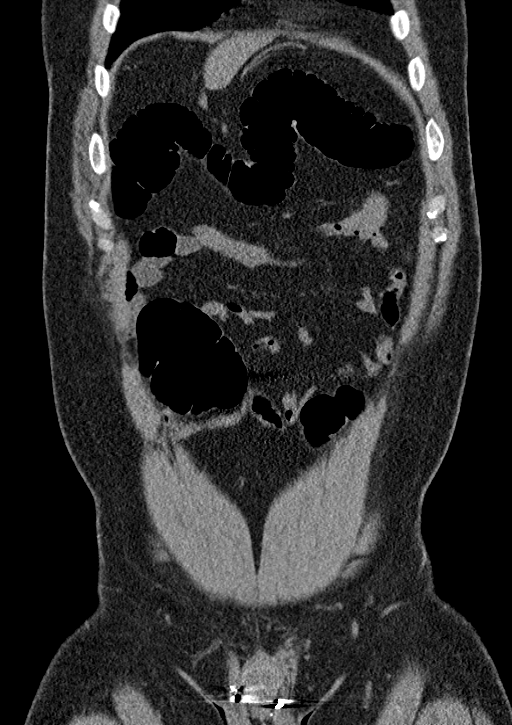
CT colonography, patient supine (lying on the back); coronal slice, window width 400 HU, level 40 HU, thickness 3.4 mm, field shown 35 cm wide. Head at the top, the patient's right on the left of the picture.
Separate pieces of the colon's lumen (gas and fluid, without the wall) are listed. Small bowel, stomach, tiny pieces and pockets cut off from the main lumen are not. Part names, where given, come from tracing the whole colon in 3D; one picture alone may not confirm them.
Boxes give (left top right bottom), outlines (x y x y ...) and points (x y), in pixels.
7 separate pieces of colon lumen.
1. Transverse colon, on the patient's right: outline (155 104 175 104 186 109 188 116 195 116 193 127 198 123 201 127 191 150 175 138 172 143 176 149 166 147 168 153 177 155 178 161 175 167 166 167 173 173 165 185 150 190 139 180 133 181 149 195 137 214 122 215 116 207 114 180 119 165 113 159 111 144 116 142 126 151 118 133 128 133 124 128 128 119 138 119 139 111); 3.0 cm wide; gas only.
2. Cecum, on the patient's right: (137 299 245 412); 4.4 cm wide; gas only.
3. Transverse colon, on the patient's right: (196 131 210 156); 0.8 cm wide; gas-filled, no fluid.
4. Transverse colon, on the patient's right: (208 146 223 170); 0.8 cm wide; gas only.
5. Transverse colon, near the midline: (217 155 229 179); 0.7 cm wide; gas-filled, no fluid.
6. Transverse colon, on the patient's left: outline (279 71 289 71 291 78 295 72 312 75 321 88 333 90 331 101 338 97 334 102 342 100 341 108 351 104 350 116 357 108 362 117 371 115 369 131 378 124 404 129 408 153 404 157 398 146 399 160 387 165 344 163 307 141 295 116 288 123 295 138 287 140 294 157 286 160 293 165 286 169 292 181 281 199 252 202 238 196 230 183 234 165 241 162 251 171 260 164 252 157 263 157 249 151 255 146 243 144 251 125 242 121 242 106 249 99 259 103 255 89); 3.2 cm wide; gas-filled, no fluid.
7. Sigmoid colon near the descending colon, on the patient's left: outline (342 387 349 387 357 394 359 399 354 412 350 417 344 412 342 424 333 432 329 432 320 440 312 440 302 421 304 407 309 401 318 397 326 396 336 399); 2.6 cm wide; gas-filled, no fluid.